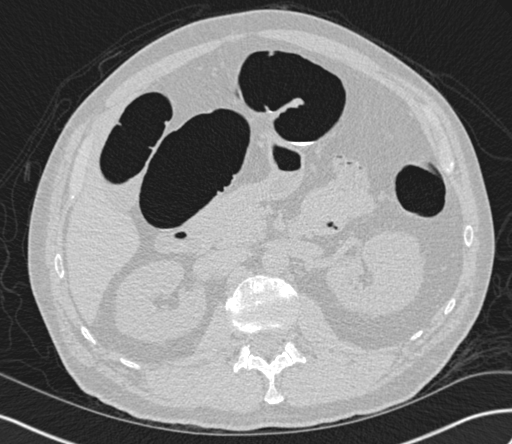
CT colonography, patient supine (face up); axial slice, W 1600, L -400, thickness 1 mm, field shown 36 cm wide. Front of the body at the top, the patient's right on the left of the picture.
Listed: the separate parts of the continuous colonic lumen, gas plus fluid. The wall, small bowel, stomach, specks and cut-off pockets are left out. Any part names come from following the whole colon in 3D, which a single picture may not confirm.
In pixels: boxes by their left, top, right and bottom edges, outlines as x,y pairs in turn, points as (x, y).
Height: about 10 cm above the top of the iliac crests. 3 separate pieces of colon lumen.
Hepatic flexure, on the patient's right, at outline (219,109,232,111,247,123,248,142,240,167,222,190,218,189,179,225,153,225,140,206,141,187,152,158,169,134,195,116): 5.2 cm wide, gas-filled, no fluid. Transverse colon, near the midline, at (l=239, t=51, r=344, b=145): 3.5 cm wide, under 5% fluid, tagged (770 HU), up to 4 mm deep, fluid at (l=291, t=141, r=312, b=145). Descending colon, on the patient's left, at (l=396, t=165, r=444, b=216): 3.0 cm wide, gas-filled, no fluid.